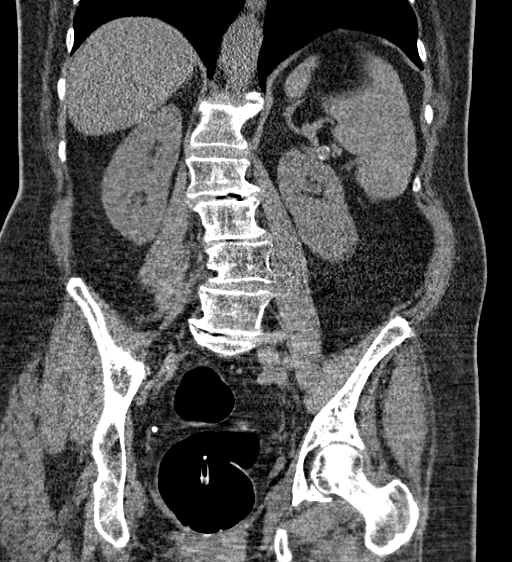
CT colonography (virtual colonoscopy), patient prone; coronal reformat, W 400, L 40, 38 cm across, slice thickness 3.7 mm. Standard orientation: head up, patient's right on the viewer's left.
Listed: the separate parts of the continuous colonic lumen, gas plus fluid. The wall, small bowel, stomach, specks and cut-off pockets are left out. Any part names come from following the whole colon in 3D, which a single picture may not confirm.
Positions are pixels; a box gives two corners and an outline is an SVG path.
Colon lumen: 2 pieces.
1. Rectum: x1=160 y1=433 x2=255 y2=531 (less an island that is not lumen, at outline M202 457L208 458L210 463V474L214 476L211 478L209 488L205 492L200 488L197 478L199 474V464Z); 3.4 cm wide; gas, with bright residue at its wall.
2. Colonic loop: x1=189 y1=368 x2=232 y2=421; 2.9 cm wide; gas-filled, no fluid.